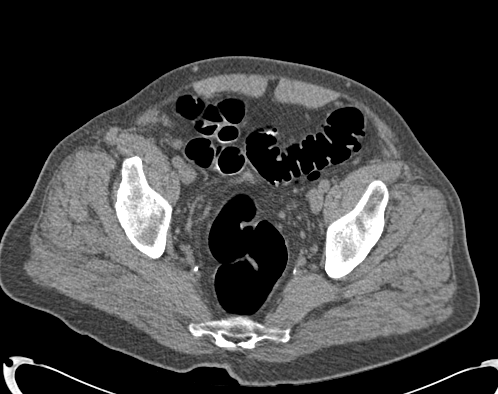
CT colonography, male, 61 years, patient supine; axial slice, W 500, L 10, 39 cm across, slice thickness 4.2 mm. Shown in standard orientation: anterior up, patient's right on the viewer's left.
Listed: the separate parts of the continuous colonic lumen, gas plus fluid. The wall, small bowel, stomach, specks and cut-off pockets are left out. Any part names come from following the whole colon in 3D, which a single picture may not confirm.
Boxes give (left top right bottom), outlines (x y x y ...) and points (x y), in pixels.
Level: about 11 cm below the iliac crests. 2 separate pieces of colon lumen.
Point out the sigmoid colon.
On the patient's left, outline (344 109 359 112 363 134 349 132 359 148 345 143 348 156 340 161 333 162 326 154 322 167 312 160 312 168 304 172 296 156 298 174 289 167 288 179 282 176 272 182 247 154 247 140 253 134 271 137 265 149 277 148 274 160 278 163 289 157 292 148 301 151 311 136 315 142 320 134 333 146 325 128 333 126 330 116), 1.9 cm wide, no fluid.
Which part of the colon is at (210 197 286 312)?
Rectum near the sigmoid colon, 3.5 cm wide, gas only.